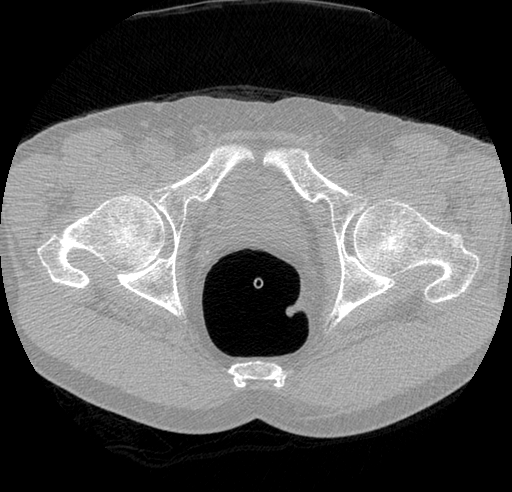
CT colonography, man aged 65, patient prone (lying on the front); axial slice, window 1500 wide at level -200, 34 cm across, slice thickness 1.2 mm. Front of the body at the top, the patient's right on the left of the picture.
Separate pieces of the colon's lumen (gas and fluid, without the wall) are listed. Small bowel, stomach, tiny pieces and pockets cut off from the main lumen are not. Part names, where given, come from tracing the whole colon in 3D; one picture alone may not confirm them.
Boxes give (left top right bottom), outlines (x y x y ...) and points (x y), in pixels.
Height: about 15 cm below the top of the iliac crests. The open lumen of the colon shows in one place.
Rectum, across the midline, at (203 249 307 356): 5.5 cm wide, filled with gas.
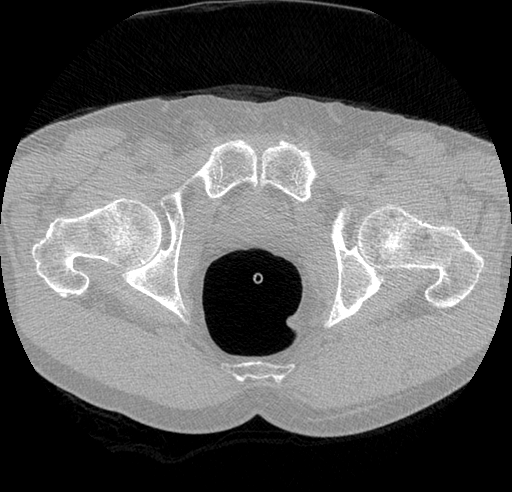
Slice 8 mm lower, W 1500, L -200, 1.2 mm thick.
Colon lumen: one piece.
Rectum, near the midline, at (203 250 301 355): 5.8 cm wide, no fluid.
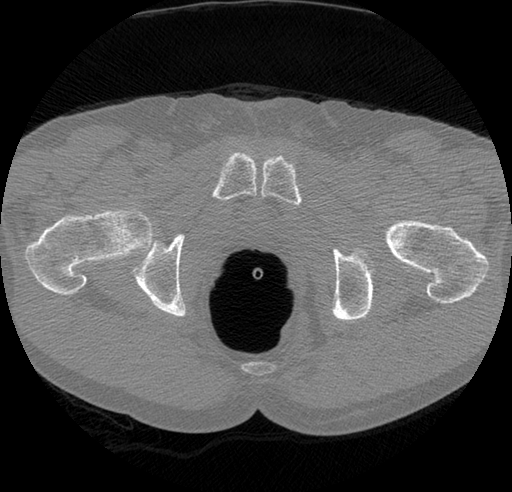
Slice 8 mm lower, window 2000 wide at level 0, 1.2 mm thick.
The open lumen of the colon shows in one place.
Rectum, near the midline, at (210 250 292 352): 5.0 cm wide, filled with gas.